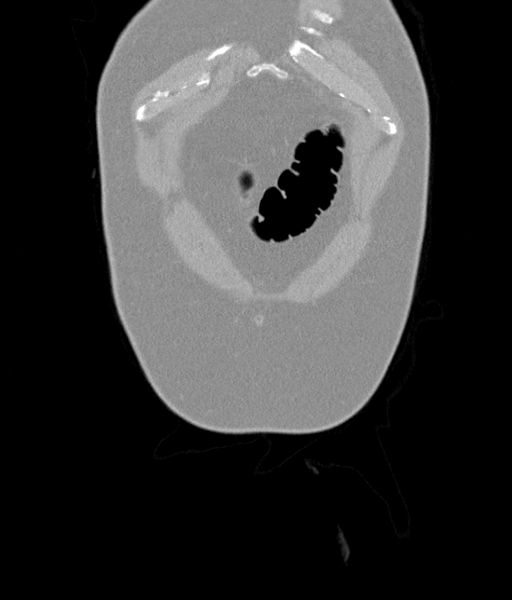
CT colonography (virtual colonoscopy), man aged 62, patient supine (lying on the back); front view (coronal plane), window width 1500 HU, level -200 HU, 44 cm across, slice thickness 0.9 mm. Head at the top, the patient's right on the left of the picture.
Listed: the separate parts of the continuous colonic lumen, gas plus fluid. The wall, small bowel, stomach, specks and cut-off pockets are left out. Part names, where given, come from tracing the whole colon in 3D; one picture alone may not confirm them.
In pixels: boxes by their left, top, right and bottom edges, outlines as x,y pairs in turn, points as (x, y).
The open lumen of the colon shows in one place.
1. Transverse colon, on the patient's left: outline (316,130,324,136,334,130,342,140,342,145,335,146,341,154,341,164,337,170,329,169,336,182,332,184,335,191,328,206,317,207,319,213,313,214,312,223,296,235,289,233,281,240,261,238,253,224,256,217,258,223,265,219,259,211,265,192,274,187,282,198,287,197,278,180,285,170,296,176,300,174,292,168,294,162,301,162,295,157,297,146); 3.4 cm wide; filled with gas.